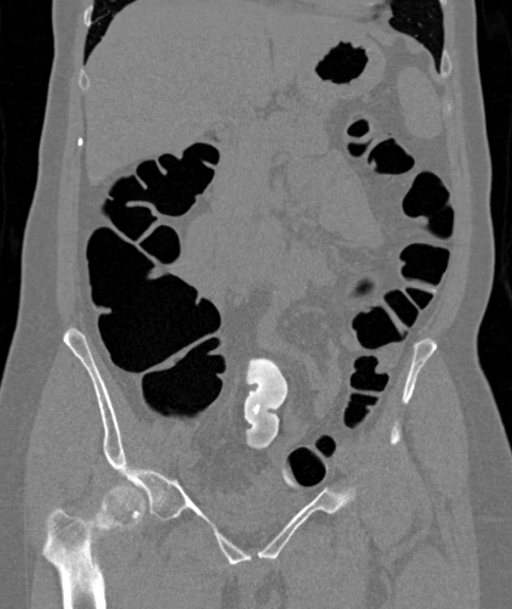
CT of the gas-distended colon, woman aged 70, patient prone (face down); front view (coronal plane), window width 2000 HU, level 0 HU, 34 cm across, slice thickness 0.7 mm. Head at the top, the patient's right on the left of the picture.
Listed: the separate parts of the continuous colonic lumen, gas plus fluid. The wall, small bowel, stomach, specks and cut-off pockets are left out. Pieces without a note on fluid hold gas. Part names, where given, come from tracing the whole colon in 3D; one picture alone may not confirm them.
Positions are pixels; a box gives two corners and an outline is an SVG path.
17 separate pieces of colon lumen.
Ascending colon near the cecum, on the patient's right, at outline M103 227L150 261L153 265L147 271V280L175 276L196 291V306L201 299L209 301L218 312V327L141 371L117 365L99 327L100 316L111 314L112 309L94 302L87 258L90 238Z: 5.2 cm wide. Transverse colon near the hepatic flexure, on the patient's right, at outline M195 143L217 151L216 163L201 160L213 170L210 180L201 192L194 194V201L181 214L162 213L147 200L126 201L125 207L147 208L156 218L133 240L113 223L104 209L107 199L114 200L109 193L112 188L119 180L134 176L146 190V182L137 173L140 164L153 160L165 176L168 170L159 158L170 154L180 160Z: 2.7 cm wide. Transverse colon, on the patient's right, at outline M160 226L170 227L174 231L178 241V254L171 262L167 263L162 262L155 255L149 253L140 245L144 239L150 236Z: 1.9 cm wide. Cecum, on the patient's right, at outline M212 338H216L218 343L205 354L222 357L224 366L221 372L215 373L221 382L215 398L188 415L184 412L179 414L169 407L168 414H163L150 405L143 389L146 374L169 370L190 350Z: 3.3 cm wide. Sigmoid colon, near the midline, at x1=245 y1=359 x2=287 y2=448: 1.8 cm wide, fluid-filled, almost no gas, contrast-tagged, about 710 HU. Sigmoid colon, on the patient's left, at x1=289 y1=447 x2=324 y2=485: 1.9 cm wide. Sigmoid colon, on the patient's left, at x1=317 y1=436 x2=334 y2=455: 1.0 cm wide. Sigmoid colon, on the patient's left, at outline M352 394L371 396L375 397L376 399L373 404H365L364 407L367 411L364 413V415L359 421L353 423L352 426H348L345 422V412L349 406V402L352 400Z: 1.2 cm wide. Transverse colon near the splenic flexure, on the patient's left, at x1=348 y1=120 x2=367 y2=135: 0.9 cm wide. Transverse colon near the splenic flexure, on the patient's left, at x1=349 y1=143 x2=365 y2=155: 0.7 cm wide. Sigmoid colon, on the patient's left, at x1=351 y1=356 x2=387 y2=390: 1.4 cm wide. Transverse colon, on the patient's left, at x1=353 y1=308 x2=401 y2=348: 2.3 cm wide. Transverse colon, on the patient's left, at outline M390 139H392L394 144L400 147L404 153L413 160L412 166L404 172H378L376 169V160L373 157L370 161L368 159L370 153L379 143Z: 1.9 cm wide. Transverse colon, on the patient's left, at outline M395 291H399L404 295L417 311L415 319L409 326L401 319L396 313V311L385 299L386 294Z: 1.2 cm wide. Transverse colon, on the patient's left, at x1=400 y1=244 x2=448 y2=283: 2.3 cm wide. Transverse colon, on the patient's left, at outline M421 173L436 176L448 193L444 203L445 207L452 210V225L448 236L435 234L429 228L427 215H409L404 211V199L416 177Z: 2.4 cm wide. Transverse colon, on the patient's left, at x1=406 y1=288 x2=432 y2=308: 0.9 cm wide.